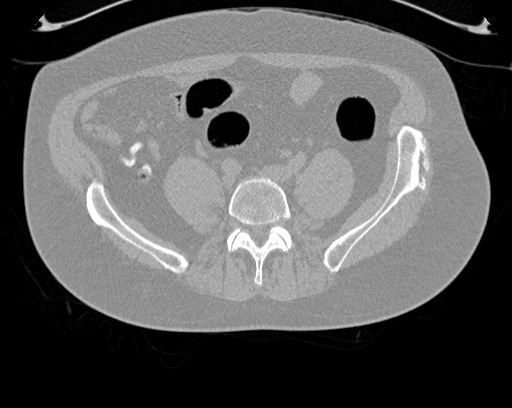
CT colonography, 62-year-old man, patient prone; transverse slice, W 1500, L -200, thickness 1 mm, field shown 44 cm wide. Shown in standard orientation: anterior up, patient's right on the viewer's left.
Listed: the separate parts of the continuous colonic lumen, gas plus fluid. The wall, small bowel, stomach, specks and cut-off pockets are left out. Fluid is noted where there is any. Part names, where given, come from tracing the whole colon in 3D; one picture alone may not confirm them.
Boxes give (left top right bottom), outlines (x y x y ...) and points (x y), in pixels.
Height: about 3 cm below the top of the iliac crests. Colon lumen: 3 pieces.
1. Loop of colon, on the patient's right: (187 79 230 116); 2.4 cm wide.
2. Loop of colon, on the patient's right: (208 112 248 146); 2.7 cm wide.
3. Loop of colon, on the patient's left: (337 97 374 139); 3.2 cm wide.